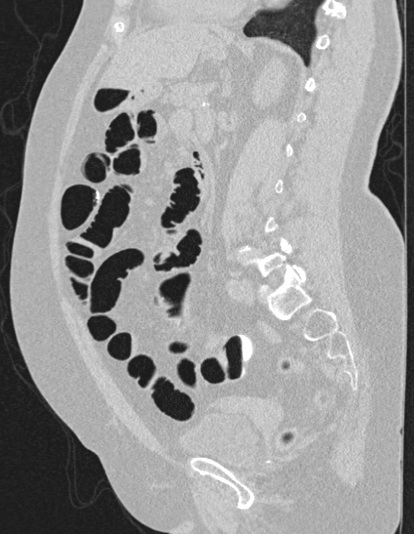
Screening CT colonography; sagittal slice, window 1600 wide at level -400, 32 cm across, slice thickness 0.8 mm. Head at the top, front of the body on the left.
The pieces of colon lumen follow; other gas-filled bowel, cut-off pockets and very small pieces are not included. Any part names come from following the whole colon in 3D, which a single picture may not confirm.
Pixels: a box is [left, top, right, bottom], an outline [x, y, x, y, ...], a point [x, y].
Position: supine (face up), as the fluid layers on the back side.
The plane lies 3 cm left of the midline. The open lumen of the colon shows in 4 places.
| Part | Place | Width | Content |
| --- | --- | --- | --- |
| transverse colon | [61, 184, 94, 229] | 2.4 cm | filled with gas |
| sigmoid colon | outline [181, 274, 186, 274, 189, 280, 181, 296, 182, 297, 179, 302, 179, 309, 177, 313, 172, 315, 172, 313, 169, 310, 171, 310, 178, 303, 174, 303, 172, 300, 169, 300, 170, 298, 167, 298, 162, 294, 160, 288, 164, 282] | 1.6 cm | gas only |
| sigmoid colon | [201, 359, 223, 382] | 1.4 cm | gas-filled, no fluid |
| sigmoid colon | [225, 335, 251, 378] | 2.0 cm | 40% of it is fluid, tagged bright, near 690 HU, up to 11 mm deep, fluid at [238, 335, 251, 370] |